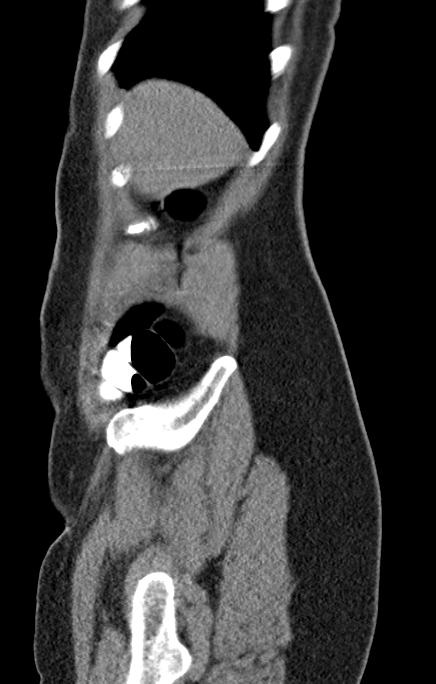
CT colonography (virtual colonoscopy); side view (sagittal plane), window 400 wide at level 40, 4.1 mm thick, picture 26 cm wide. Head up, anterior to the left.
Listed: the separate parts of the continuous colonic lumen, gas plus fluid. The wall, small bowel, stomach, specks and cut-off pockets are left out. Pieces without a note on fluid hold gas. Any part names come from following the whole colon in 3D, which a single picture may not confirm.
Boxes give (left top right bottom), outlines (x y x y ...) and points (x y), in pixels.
Position: prone, as the fluid layers on the anterior side.
The plane lies 12 cm right of the midline. The open lumen of the colon shows in 2 places.
Cecum near the ascending colon at (102 333 171 388): 2.8 cm wide, fluid fills about 45%, tagged (830 HU), up to 26 mm deep, fluid at (102 337 145 388). Hepatic flexure at (172 195 193 212): 0.9 cm wide.